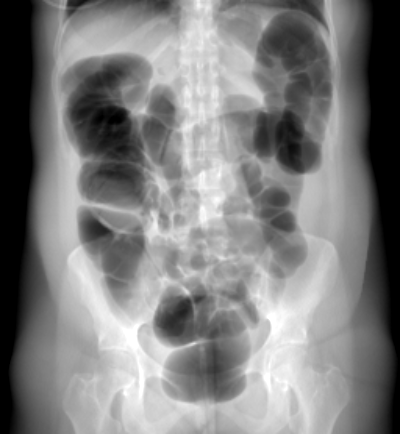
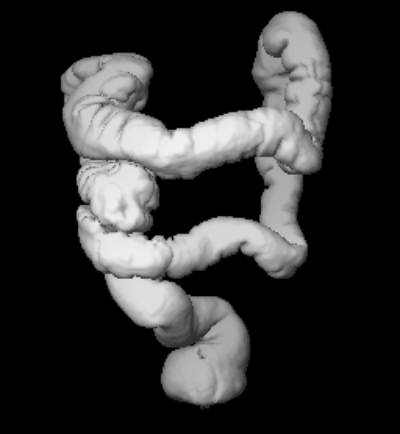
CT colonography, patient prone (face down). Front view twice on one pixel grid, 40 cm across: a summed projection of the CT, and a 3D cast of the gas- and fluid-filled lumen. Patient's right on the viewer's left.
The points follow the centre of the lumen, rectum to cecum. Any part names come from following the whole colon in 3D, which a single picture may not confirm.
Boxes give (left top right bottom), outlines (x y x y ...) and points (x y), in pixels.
Rectum: (198 399) -> (196 384) -> (212 350) -> (217 332).
Rectosigmoid region: (217 332) -> (194 317) -> (176 308).
Sigmoid colon: (176 308) -> (157 297) -> (129 278) -> (125 252) -> (110 224) -> (95 231) -> (106 251) -> (140 254) -> (179 255) -> (213 240) -> (251 235).
Sigmoid-descending junction: (251 235) -> (279 260) -> (287 242) -> (281 228).
Descending colon: (281 228) -> (285 191) -> (278 156) -> (284 121) -> (283 86) -> (282 50).
Left colic (splenic) flexure: (282 50) -> (292 32) -> (310 60) -> (313 79).
Transverse colon: (313 79) -> (306 118) -> (300 153) -> (298 150) -> (265 134) -> (229 148) -> (193 163) -> (157 155) -> (124 138) -> (91 129) -> (99 102) -> (124 76).
Hepatic flexure: (124 76) -> (101 74) -> (92 95).
Ascending colon: (92 95) -> (105 130) -> (115 166) -> (116 180).
Upper cecum or lowest ascending colon: (116 180) -> (116 182).
Cecum: (116 182) -> (132 209).
The colon measures 168 cm along its middle. It holds 2,620 mL of gas and 140 mL of fluid. Most fluid lies in the transverse colon (80 mL). Widest in the upper cecum or lowest ascending colon, 4.5 cm. Above the iliac crests, the splenic flexure rises 20 cm and the hepatic flexure 16 cm.